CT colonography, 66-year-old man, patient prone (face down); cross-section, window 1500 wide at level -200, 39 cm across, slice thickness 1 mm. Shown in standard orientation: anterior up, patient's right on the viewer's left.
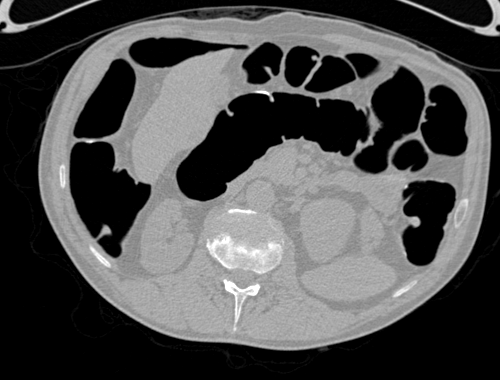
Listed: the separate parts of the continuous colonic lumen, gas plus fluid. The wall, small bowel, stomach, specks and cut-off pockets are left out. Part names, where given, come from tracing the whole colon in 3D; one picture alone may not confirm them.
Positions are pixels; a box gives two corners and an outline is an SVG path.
The slice lies about 9 cm above the iliac crests. Colon lumen: 6 pieces.
1. Colon, on the patient's right: outline M96 142L111 146L113 172L125 170L135 185L139 182L149 185L147 199L118 243L117 256L108 253L98 241L111 236V228L102 223L93 236L71 192L72 149L77 143Z; 4.2 cm wide; filled with gas.
2. Colon, on the patient's right: outline M119 59L132 69L134 84L118 128L98 137H77L74 130L80 114L112 62Z; 3.1 cm wide; gas-filled, no fluid.
3. Colon, on the patient's right: outline M150 38L157 40L160 38L187 39L209 44L243 45L246 47L228 46L215 50L210 49L172 65L147 66L131 56L130 48L134 43Z; 2.2 cm wide; gas-filled, no fluid.
4. Colon, across the midline: outline M273 93L313 98L317 108L320 100L350 102L366 119V138H358L353 150L344 155L339 149L324 150L316 140L302 134L297 138L282 134L280 143L269 146L245 170L226 181L220 194L205 200L187 196L179 186L177 170L207 137L219 113L225 111L232 117L234 112L229 104L247 94L266 95L273 103Z; 4.1 cm wide; gas, with bright residue at its wall.
5. Colon, on the patient's left: x1=393 y1=140 x2=427 y2=170; 1.8 cm wide; gas-filled, no fluid.
6. Colon, on the patient's left: x1=403 y1=181 x2=454 y2=264; 3.1 cm wide; filled with gas.